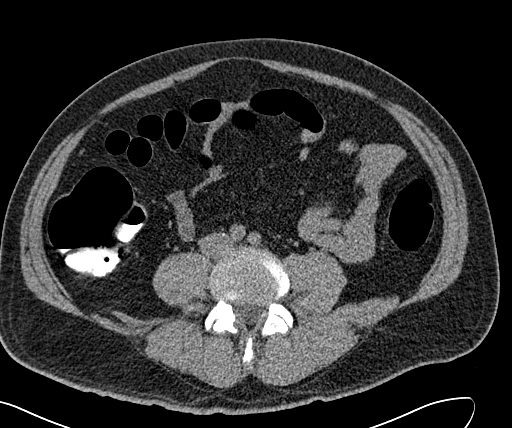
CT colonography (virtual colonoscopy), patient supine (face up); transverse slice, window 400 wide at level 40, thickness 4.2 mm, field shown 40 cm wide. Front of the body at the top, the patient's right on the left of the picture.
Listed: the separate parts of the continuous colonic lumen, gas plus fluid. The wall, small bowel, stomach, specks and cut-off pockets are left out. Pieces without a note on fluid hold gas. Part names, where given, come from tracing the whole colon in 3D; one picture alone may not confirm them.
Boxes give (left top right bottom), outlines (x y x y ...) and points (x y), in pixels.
Level: at the iliac crests. The open lumen of the colon shows in 2 places.
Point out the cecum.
On the patient's right, outline (99 168 109 169 125 180 130 188 130 201 99 237 76 245 68 254 64 253 52 241 50 226 55 226 63 205 82 179), 3.9 cm wide, a little fluid, contrast-tagged, about 240 HU, up to 6 mm deep, fluid at (59 247 74 254).
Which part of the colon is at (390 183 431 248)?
Descending colon, 3.1 cm wide.
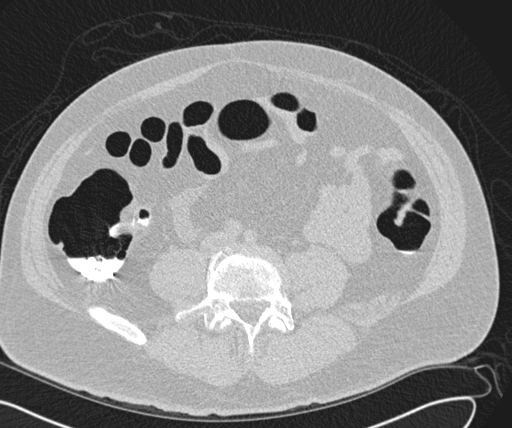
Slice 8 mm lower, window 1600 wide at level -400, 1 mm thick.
The open lumen of the colon shows in 5 places.
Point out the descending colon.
Descending colon near the sigmoid colon, on the patient's left, outline (398 194 405 200 397 205 399 207 396 210 395 217 392 219 397 227 403 224 408 212 413 212 429 222 429 228 421 243 413 249 397 248 387 236 381 233 377 226 379 216 394 205 395 196), 2.1 cm wide; on the patient's left, (413 200 428 214), 0.8 cm wide.
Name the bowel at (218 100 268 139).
Sigmoid colon, 3.0 cm wide.
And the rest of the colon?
Cecum, on the patient's right, outline (100 169 120 176 131 194 119 211 118 220 106 225 107 234 119 241 122 235 131 238 121 265 110 277 96 281 71 265 64 243 52 240 49 221 56 202 71 196), 4.2 cm wide, 15% of it is fluid, tagged bright, near 1090 HU, up to 21 mm deep, fluid at (68 255 122 281).
Junction of the sigmoid and descending colon, on the patient's left, (394 171 414 188), 1.2 cm wide.
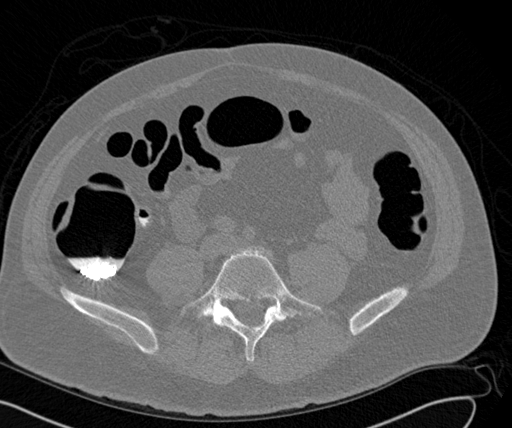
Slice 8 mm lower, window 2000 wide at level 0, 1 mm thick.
The open lumen of the colon shows in 5 places.
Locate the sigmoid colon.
Near the midline, (207 97 282 146), 3.7 cm wide.
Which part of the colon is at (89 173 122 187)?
Cecum, 0.8 cm wide.
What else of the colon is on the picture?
Cecum, on the patient's right, (53 202 67 229), 0.6 cm wide.
Cecum, on the patient's right, (57 187 134 280), 5.0 cm wide, 20% of it is fluid, contrast-tagged, about 1920 HU, up to 20 mm deep, fluid at (67 255 123 280).
Junction of the sigmoid and descending colon, on the patient's left, (374 152 422 249), 2.7 cm wide.